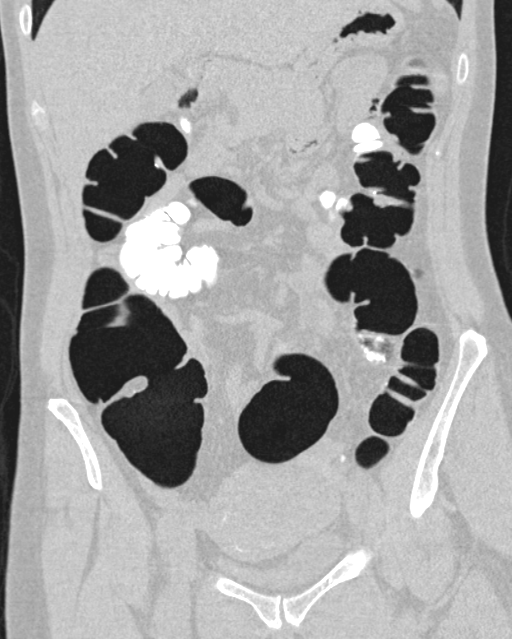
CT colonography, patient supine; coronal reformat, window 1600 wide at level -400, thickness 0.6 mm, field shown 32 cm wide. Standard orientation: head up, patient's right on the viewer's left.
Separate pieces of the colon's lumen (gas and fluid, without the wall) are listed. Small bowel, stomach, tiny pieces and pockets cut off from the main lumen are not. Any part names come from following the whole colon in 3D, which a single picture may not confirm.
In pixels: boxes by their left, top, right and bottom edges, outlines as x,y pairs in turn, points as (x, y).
Colon lumen: 15 pieces.
Cecum near the ascending colon, on the patient's right, at outline (130,296,142,296,152,302,184,343,185,352,173,369,181,369,192,358,203,371,206,392,192,399,202,408,200,442,191,472,177,485,162,485,133,465,102,422,103,412,112,403,131,398,148,387,147,376,135,375,105,401,98,397,92,402,79,387,70,360,70,344,78,333,82,316,115,305,115,314,104,326,125,327,132,313,126,301): 5.2 cm wide, filled with gas. Ascending colon near the right colic (hepatic) flexure, on the patient's right, at outline (163,122,181,134,185,156,173,169,156,153,153,156,153,166,165,173,165,179,155,192,143,196,137,211,124,218,84,203,85,187,99,184,86,175,95,154,105,149,116,159,118,154,110,147,114,140,121,136,136,140,133,133,140,125): 3.1 cm wide, gas-filled, no fluid. Ascending colon, on the patient's right, at outline (84,210,87,210,88,212,95,214,96,216,107,218,113,222,120,223,119,230,111,239,94,239,90,235,86,227,86,218,83,213): 1.5 cm wide, filled with gas. Ascending colon, on the patient's right, at (l=83, t=269, r=126, b=308): 2.1 cm wide, filled with gas. Transverse colon, on the patient's right, at outline (172,203,184,205,189,215,174,227,179,236,177,243,157,248,179,249,176,263,182,263,192,247,208,246,217,258,209,280,203,278,197,290,176,297,140,289,120,264,127,228,157,210,164,212): 2.7 cm wide, filled with fluid, tagged bright, near 760 HU. Sigmoid colon, near the midline, at (l=239, t=355, r=337, b=462): 4.6 cm wide, filled with gas. Transverse colon, on the patient's left, at outline (326,191,333,194,336,200,344,200,347,213,354,208,352,196,361,194,372,199,375,207,385,208,390,205,410,208,412,221,404,234,394,232,392,243,383,248,368,244,366,235,361,237,362,244,351,245,342,238,345,218,333,215,320,201,320,196): 2.1 cm wide, 15% of it is fluid, contrast-tagged, about 970 HU, fluid at (l=320, t=191, r=345, b=216). Sigmoid colon, on the patient's left, at (l=326, t=249, r=416, b=333): 2.9 cm wide, gas-filled, no fluid. Transverse colon, on the patient's left, at outline (359,124,370,124,376,129,376,139,382,143,377,151,389,153,391,161,398,162,395,167,398,171,407,163,415,168,419,176,418,181,407,186,414,194,412,202,383,193,386,190,384,186,364,186,361,183,354,166,356,163,368,162,371,158,364,156,368,152,354,151,359,143,352,138,352,131): 1.8 cm wide, 25% of it is fluid, tagged bright, near 1990 HU, fluid at (l=352, t=124, r=382, b=152). Sigmoid colon, on the patient's left, at (l=356, t=335, r=390, b=361): 1.6 cm wide, part gas, part fluid. Sigmoid colon, on the patient's left, at (l=356, t=437, r=387, b=466): 1.4 cm wide, gas only. Sigmoid colon, on the patient's left, at (l=369, t=393, r=413, b=435): 2.2 cm wide, filled with gas. Descending colon near the splenic flexure, on the patient's left, at outline (408,77,425,78,424,83,414,82,408,86,429,91,432,98,431,101,425,102,428,106,408,107,414,114,430,114,434,119,428,137,418,144,421,147,417,152,410,152,400,143,397,134,389,132,384,120,392,115,390,111,382,110,385,99,400,86,398,82): 2.0 cm wide, filled with gas. Sigmoid-descending junction, on the patient's left, at (l=389, t=376, r=424, b=399): 0.7 cm wide, no fluid. Sigmoid-descending junction, on the patient's left, at (l=400, t=328, r=437, b=389): 2.1 cm wide, filled with gas.